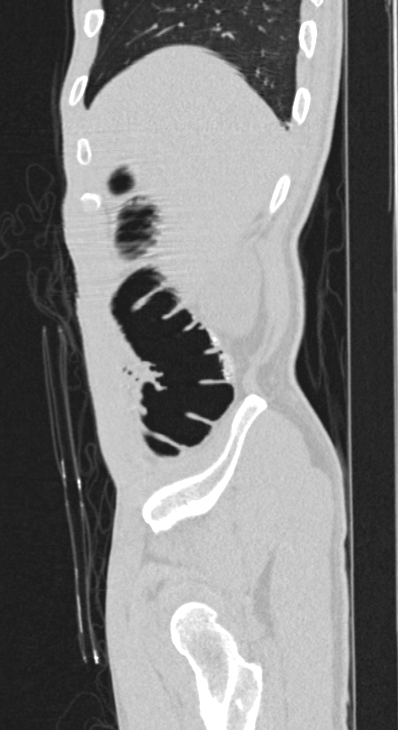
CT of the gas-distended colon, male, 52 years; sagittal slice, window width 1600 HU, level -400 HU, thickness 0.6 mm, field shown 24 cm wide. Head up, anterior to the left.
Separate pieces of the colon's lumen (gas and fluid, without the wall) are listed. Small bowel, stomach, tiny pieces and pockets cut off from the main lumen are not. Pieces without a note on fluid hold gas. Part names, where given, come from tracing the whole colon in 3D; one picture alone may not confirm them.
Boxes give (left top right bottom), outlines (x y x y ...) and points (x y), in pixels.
The fluid lies against the posterior wall of the bowel, so the patient is supine (lying on the back).
The plane lies 9 cm right of the midline. 4 separate pieces of colon lumen.
Ascending colon near the right colic (hepatic) flexure at (110 172 130 192): 1.0 cm wide. Ascending colon near the cecum at outline (140 270 156 272 151 277 158 283 133 302 131 311 157 292 171 293 175 303 160 318 186 310 191 321 181 330 199 323 211 345 203 354 227 355 234 369 231 378 197 381 232 388 232 399 216 419 184 413 210 426 197 444 180 444 143 421 148 412 143 387 150 383 156 391 166 390 156 380 164 373 137 354 113 313 122 284): 2.9 cm wide, a little fluid, near 140 HU, up to 10 mm deep, fluid at (218 355 234 378). Ascending colon near the right colic (hepatic) flexure at (117 209 152 241): 1.2 cm wide. Upper cecum or lowest ascending colon at (146 435 177 454): 0.8 cm wide.